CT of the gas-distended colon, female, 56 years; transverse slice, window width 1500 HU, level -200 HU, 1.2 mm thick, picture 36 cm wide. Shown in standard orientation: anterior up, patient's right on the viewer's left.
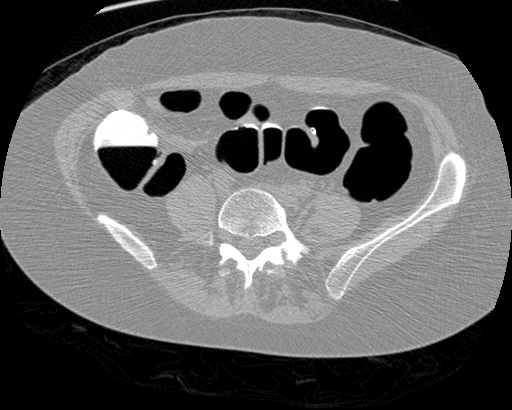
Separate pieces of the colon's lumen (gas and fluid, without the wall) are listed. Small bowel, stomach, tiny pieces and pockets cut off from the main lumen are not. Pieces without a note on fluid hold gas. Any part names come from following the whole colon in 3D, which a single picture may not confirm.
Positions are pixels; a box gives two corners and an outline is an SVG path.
Position: prone, as the fluid layers on the anterior side.
Level: about 2 cm below the iliac crests. Colon lumen: 5 pieces.
Cecum, on the patient's right, at x1=97 y1=110 x2=157 y2=189: 4.0 cm wide, fluid fills about 55%, contrast-tagged, about 730 HU, up to 28 mm deep, fluid at x1=97 y1=110 x2=157 y2=149. Sigmoid colon, near the midline, at x1=217 y1=124 x2=259 y2=172: 2.5 cm wide, 5% of it is fluid, tagged (720 HU), up to 5 mm deep, fluid at x1=244 y1=124 x2=259 y2=130. Sigmoid colon, near the midline, at x1=263 y1=123 x2=281 y2=164: 1.2 cm wide, about 15% fluid, tagged bright, near 870 HU, up to 5 mm deep, fluid at x1=263 y1=123 x2=279 y2=129. Sigmoid colon, on the patient's left, at outline M315 106L328 107L336 115L338 125L349 143L334 169L323 174L293 167L285 157L286 136L291 129L304 132L313 149L319 145L316 128L306 123L307 115Z: 2.0 cm wide. Junction of the sigmoid and descending colon, on the patient's left, at x1=343 y1=102 x2=411 y2=201: 3.7 cm wide.
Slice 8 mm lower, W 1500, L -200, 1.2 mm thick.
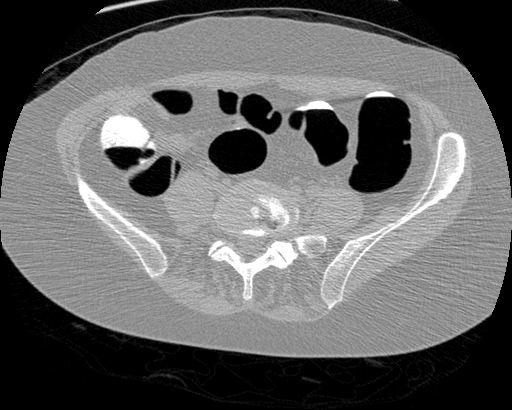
4 separate pieces of colon lumen.
Cecum, on the patient's right, at x1=104 y1=114 x2=155 y2=168: 3.1 cm wide, 70% of it is fluid, tagged bright, near 700 HU, up to 26 mm deep, fluid at x1=104 y1=114 x2=155 y2=150. Sigmoid colon, near the midline, at x1=209 y1=129 x2=265 y2=173: 2.9 cm wide. Sigmoid colon, on the patient's left, at outline M318 101L331 107L334 115L347 131L344 156L326 165L321 163L316 150L305 136L307 110L302 111L298 128L290 123V117L297 108Z: 2.5 cm wide, about 10% fluid, tagged bright, near 1500 HU, up to 8 mm deep, fluid at x1=297 y1=101 x2=331 y2=112. Junction of the sigmoid and descending colon, on the patient's left, at x1=349 y1=92 x2=410 y2=191: 3.5 cm wide, a little fluid, contrast-tagged, about 780 HU, up to 6 mm deep, fluid at x1=366 y1=92 x2=395 y2=99.
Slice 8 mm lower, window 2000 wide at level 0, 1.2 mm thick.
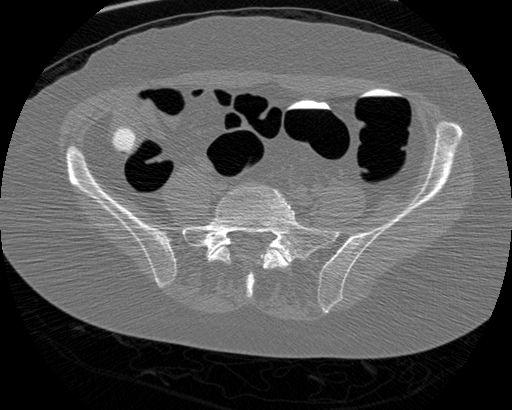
Colon lumen: 3 pieces.
Sigmoid colon, near the midline, at x1=207 y1=131 x2=263 y2=175: 2.7 cm wide. Sigmoid colon, on the patient's left, at x1=284 y1=101 x2=348 y2=158: 2.8 cm wide, about 10% fluid, contrast-tagged, about 1590 HU, up to 7 mm deep, fluid at x1=289 y1=101 x2=329 y2=110. Junction of the sigmoid and descending colon, on the patient's left, at x1=355 y1=89 x2=410 y2=180: 3.2 cm wide, 5% of it is fluid, tagged (960 HU), up to 7 mm deep, fluid at x1=361 y1=89 x2=404 y2=98.